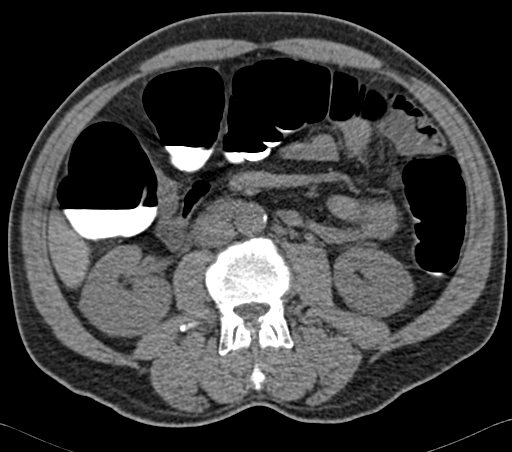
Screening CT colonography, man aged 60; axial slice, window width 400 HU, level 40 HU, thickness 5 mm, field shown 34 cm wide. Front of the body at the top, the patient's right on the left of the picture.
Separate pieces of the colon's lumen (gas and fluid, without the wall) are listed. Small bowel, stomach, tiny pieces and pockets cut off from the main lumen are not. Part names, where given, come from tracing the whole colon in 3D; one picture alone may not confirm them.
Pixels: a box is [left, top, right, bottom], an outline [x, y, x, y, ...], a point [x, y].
The fluid lies against the back wall of the bowel, so the patient is supine (lying on the back).
Level: about 5 cm above the top of the iliac crests. 7 separate pieces of colon lumen.
Ascending colon, on the patient's right, at [59, 123, 154, 237]: 4.9 cm wide, fluid fills about 20%, tagged (810 HU), up to 20 mm deep, fluid at [65, 207, 135, 237]. Ascending colon, on the patient's right, at [142, 198, 154, 229]: 0.8 cm wide, fluid fills about 85%, tagged (840 HU), up to 16 mm deep, fluid at [142, 205, 154, 229]. Transverse colon, on the patient's right, at [144, 69, 222, 168]: 4.5 cm wide, 15% of it is fluid, tagged (840 HU), up to 16 mm deep, fluid at [166, 144, 207, 168]. Transverse colon, near the midline, at [226, 60, 327, 159]: 3.7 cm wide, fluid fills about 5%, tagged (880 HU), fluid at [227, 140, 278, 159]. Transverse colon, on the patient's left, at [331, 76, 356, 117]: 1.5 cm wide, gas only. Transverse colon, on the patient's left, at [364, 98, 377, 113]: 0.7 cm wide, no fluid. Descending colon, on the patient's left, at [404, 159, 464, 269]: 3.4 cm wide, gas only.
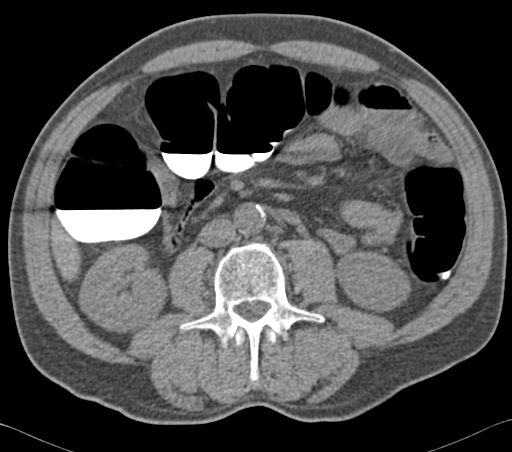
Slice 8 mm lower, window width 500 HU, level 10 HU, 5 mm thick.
Colon lumen: 6 pieces.
Ascending colon, on the patient's right, at [56, 163, 159, 241]: 4.8 cm wide, 45% of it is fluid, tagged bright, near 830 HU, up to 24 mm deep, fluid at [58, 206, 159, 241]. Ascending colon, on the patient's right, at [73, 126, 133, 154]: 1.9 cm wide, filled with gas. Transverse colon, on the patient's right, at [147, 74, 217, 177]: 3.4 cm wide, about 20% fluid, contrast-tagged, about 960 HU, up to 18 mm deep, fluid at [163, 150, 212, 177]. Transverse colon, near the midline, at [217, 67, 302, 171]: 3.9 cm wide, about 10% fluid, tagged bright, near 900 HU, up to 14 mm deep, fluid at [217, 150, 271, 171]. Transverse colon, on the patient's left, at [306, 76, 329, 111]: 1.5 cm wide, filled with gas. Descending colon, on the patient's left, at [407, 168, 463, 278]: 3.0 cm wide, gas-filled, no fluid.
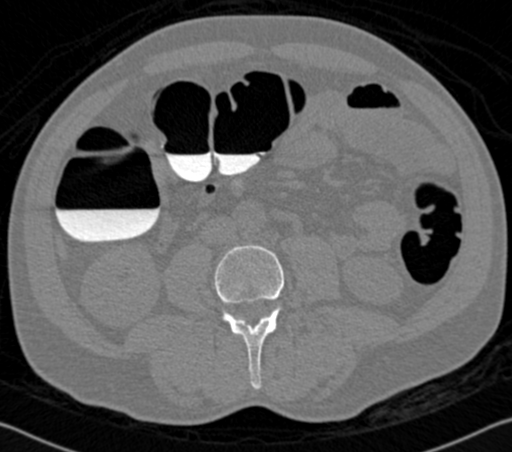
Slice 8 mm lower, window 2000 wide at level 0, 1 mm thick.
Colon lumen: 6 pieces.
Ascending colon, on the patient's right, at [56, 149, 158, 241]: 5.0 cm wide, fluid fills about 40%, contrast-tagged, about 840 HU, up to 24 mm deep, fluid at [57, 206, 158, 241]. Ascending colon, on the patient's right, at [77, 127, 127, 149]: 1.5 cm wide, gas-filled, no fluid. Transverse colon, on the patient's right, at [154, 82, 210, 180]: 3.4 cm wide, fluid fills about 25%, contrast-tagged, about 1000 HU, up to 20 mm deep, fluid at [167, 150, 210, 180]. Transverse colon, near the midline, at [213, 72, 288, 174]: 3.5 cm wide, about 15% fluid, tagged (930 HU), up to 16 mm deep, fluid at [213, 150, 264, 174]. Transverse colon, on the patient's left, at [289, 81, 304, 111]: 0.8 cm wide, no fluid. Descending colon, on the patient's left, at outline [423, 185, 432, 185, 451, 194, 455, 200, 452, 210, 460, 217, 460, 230, 454, 232, 459, 239, 457, 250, 441, 277, 429, 283, 420, 282, 412, 276, 401, 248, 407, 233, 415, 232, 419, 245, 424, 247, 434, 231, 431, 227, 423, 227, 421, 222, 422, 215, 428, 215, 436, 208, 434, 203, 423, 207, 418, 205, 416, 193]: 2.4 cm wide, filled with gas.